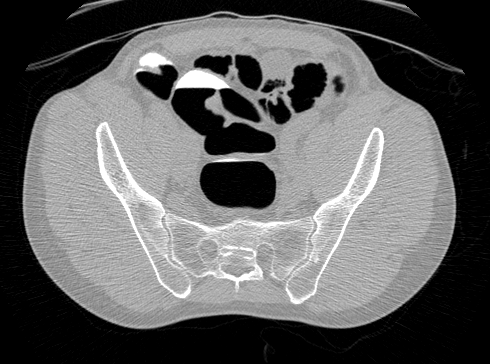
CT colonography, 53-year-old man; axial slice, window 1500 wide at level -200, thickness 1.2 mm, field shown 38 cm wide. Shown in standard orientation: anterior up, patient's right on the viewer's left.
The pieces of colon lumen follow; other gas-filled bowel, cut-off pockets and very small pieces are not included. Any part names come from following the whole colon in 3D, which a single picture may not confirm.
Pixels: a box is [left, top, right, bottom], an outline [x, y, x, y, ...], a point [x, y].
Position: prone, as the fluid layers on the front side.
Height: about 9 cm below the iliac crests. Colon lumen: 2 pieces.
Loop of colon, on the patient's right, at outline [193, 70, 221, 79, 251, 104, 259, 118, 254, 121, 230, 111, 216, 88, 204, 99, 203, 106, 222, 117, 223, 128, 233, 123, 244, 124, 270, 135, 274, 147, 261, 152, 209, 153, 205, 148, 207, 136, 189, 125, 172, 104, 178, 81]: 2.5 cm wide, 15% of it is fluid, tagged (840 HU), up to 16 mm deep, fluid at [176, 70, 229, 89]. Loop of colon, near the midline, at [200, 159, 275, 207]: 3.7 cm wide, filled with gas.